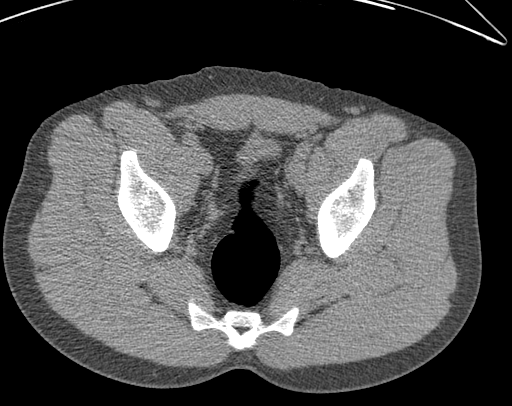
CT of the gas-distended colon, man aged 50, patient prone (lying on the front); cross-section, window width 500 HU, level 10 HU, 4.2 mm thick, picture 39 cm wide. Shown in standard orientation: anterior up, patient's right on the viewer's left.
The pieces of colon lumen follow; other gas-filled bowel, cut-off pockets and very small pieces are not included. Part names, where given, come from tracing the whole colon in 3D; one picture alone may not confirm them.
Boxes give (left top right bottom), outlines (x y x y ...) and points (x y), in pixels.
The slice lies about 10 cm below the iliac crests. One piece of colon lumen.
1. Rectosigmoid region, near the midline: (212 211 278 303); 4.7 cm wide; no fluid.